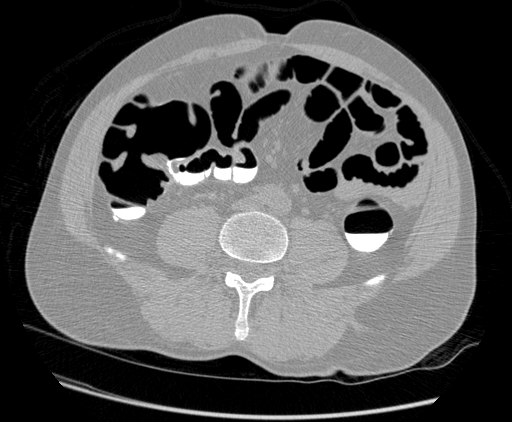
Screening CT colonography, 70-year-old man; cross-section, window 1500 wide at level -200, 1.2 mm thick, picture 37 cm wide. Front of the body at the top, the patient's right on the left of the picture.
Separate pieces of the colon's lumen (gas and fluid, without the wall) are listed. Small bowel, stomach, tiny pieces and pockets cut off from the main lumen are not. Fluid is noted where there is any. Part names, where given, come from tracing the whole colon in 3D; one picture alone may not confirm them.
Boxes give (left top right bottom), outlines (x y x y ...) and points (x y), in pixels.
Position: supine (face up), as the fluid layers on the posterior side.
The slice lies at the iliac crests. Colon lumen: 2 pieces.
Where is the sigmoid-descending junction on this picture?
On the patient's left, (345 210 392 251), 2.9 cm wide, about 40% fluid, tagged bright, near 1240 HU, up to 15 mm deep, fluid at (345 231 388 251).
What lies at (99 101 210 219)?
Cecum near the ascending colon, 3.4 cm wide, about 5% fluid, contrast-tagged, about 1140 HU, up to 11 mm deep, fluid at (112 204 144 219).